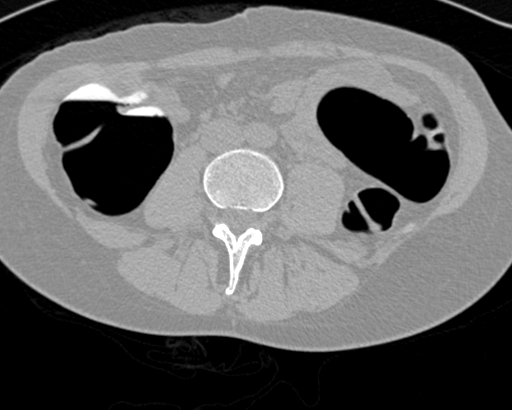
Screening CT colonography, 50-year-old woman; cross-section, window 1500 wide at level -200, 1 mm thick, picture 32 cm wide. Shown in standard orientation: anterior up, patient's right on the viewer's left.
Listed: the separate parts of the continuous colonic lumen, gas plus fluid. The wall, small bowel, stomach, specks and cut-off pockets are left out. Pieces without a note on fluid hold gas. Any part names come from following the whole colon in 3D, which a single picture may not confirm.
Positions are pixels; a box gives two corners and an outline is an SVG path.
Patient prone (face down): fluid settles along the anterior wall.
Height: at the iliac crests. Colon lumen: 5 pieces.
| Part | Side | Place | Width | Content |
| --- | --- | --- | --- | --- |
| stretch from the ascending colon to the cecum | on the patient's right | x1=54 y1=83 x2=173 y2=214 | 4.8 cm | about 10% fluid, tagged bright, near 590 HU, up to 13 mm deep, fluid at x1=63 y1=83 x2=124 y2=103 and x1=124 y1=106 x2=165 y2=117 |
| sigmoid colon | on the patient's left | outline M339 88L358 89L390 102L410 120L411 142L423 136L426 150L445 151L447 174L432 197L416 201L404 196L358 166L325 135L318 121V107L329 92Z | 4.4 cm | gas |
| descending colon near the sigmoid colon | on the patient's left | outline M350 202H352L356 207L364 220L367 229L354 230L346 227L343 223L344 213H349L351 211L349 207Z | 1.1 cm | gas |
| sigmoid-descending junction | on the patient's left | outline M367 189H382L395 197L398 202V207L392 215L390 225L385 229H383V226L379 222L371 217L359 196V193Z | 1.8 cm | gas |
| sigmoid colon | on the patient's left | x1=423 y1=115 x2=436 y2=127 | 0.6 cm | gas |